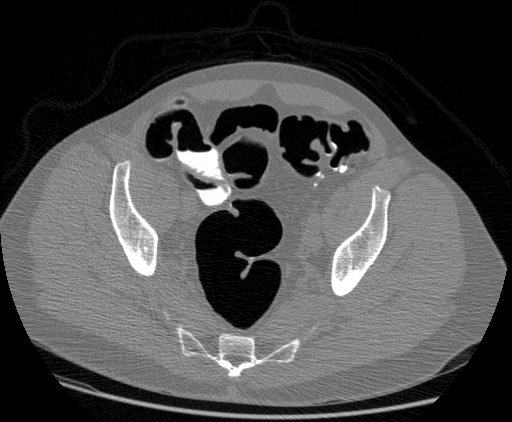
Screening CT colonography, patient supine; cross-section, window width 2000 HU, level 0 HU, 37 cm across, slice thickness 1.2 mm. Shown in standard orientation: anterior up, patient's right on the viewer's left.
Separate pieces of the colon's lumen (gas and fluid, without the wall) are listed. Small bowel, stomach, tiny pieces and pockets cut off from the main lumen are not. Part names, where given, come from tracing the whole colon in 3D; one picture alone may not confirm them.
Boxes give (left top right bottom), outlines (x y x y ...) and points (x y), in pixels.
Height: about 10 cm below the iliac crests. 4 separate pieces of colon lumen.
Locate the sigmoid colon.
Sigmoid colon near the rectum, near the midline, (195 200 281 328), 3.3 cm wide, no fluid; near the midline, (223 142 267 187), 2.1 cm wide, filled with gas; on the patient's left, outline (291 116 295 116 298 121 301 121 304 116 308 116 315 122 327 124 325 140 330 151 325 150 324 144 317 136 309 142 308 147 317 154 318 158 313 160 304 157 300 160 304 165 316 167 317 170 310 175 298 171 283 156 286 148 280 145 280 127 282 121), 2.2 cm wide, filled with gas; on the patient's left, outline (350 121 355 121 361 126 364 136 368 141 368 146 365 150 362 147 356 152 352 151 342 155 336 166 332 166 331 160 338 151 338 145 332 140 330 134 331 125 333 124 338 126 342 132 346 133 350 130 348 124), 1.5 cm wide, gas-filled; some tagged residue lies along the wall.